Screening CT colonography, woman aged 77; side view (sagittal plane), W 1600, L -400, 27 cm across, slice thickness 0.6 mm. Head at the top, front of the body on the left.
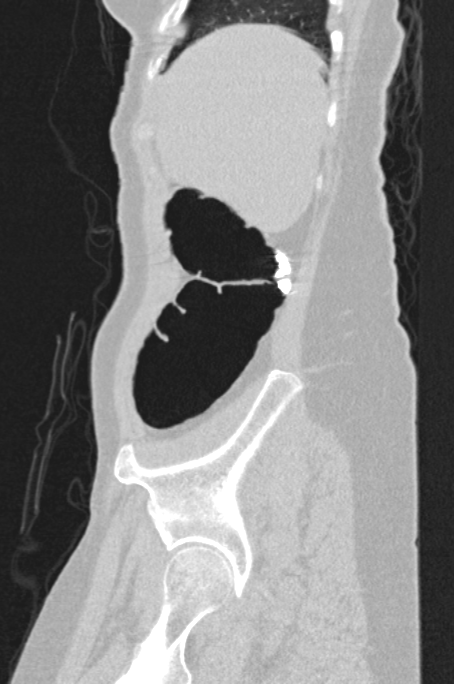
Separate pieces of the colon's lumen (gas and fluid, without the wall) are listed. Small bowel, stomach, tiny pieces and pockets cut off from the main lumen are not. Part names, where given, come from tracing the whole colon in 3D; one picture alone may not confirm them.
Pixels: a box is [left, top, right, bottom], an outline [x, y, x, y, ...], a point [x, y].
The fluid lies against the back wall of the bowel, so the patient is supine (face up).
The plane lies 9 cm right of the midline. Colon lumen: 2 pieces.
1. Ascending colon near the cecum: outline [193, 280, 213, 285, 219, 295, 224, 285, 289, 280, 290, 287, 288, 294, 281, 295, 284, 297, 272, 311, 269, 327, 256, 341, 251, 357, 229, 387, 200, 413, 157, 428, 144, 421, 137, 409, 134, 378, 138, 358, 152, 332, 168, 342, 169, 336, 161, 331, 157, 321, 169, 303, 181, 314, 187, 312, 177, 298]; 4.7 cm wide; a little fluid, contrast-tagged, about 2370 HU, up to 9 mm deep, fluid at [276, 280, 290, 294].
2. Hepatic flexure running into the ascending colon: outline [184, 188, 194, 190, 198, 199, 216, 199, 243, 221, 244, 228, 255, 228, 265, 246, 273, 253, 280, 251, 285, 255, 290, 272, 277, 278, 271, 275, 273, 280, 260, 276, 218, 282, 203, 276, 201, 269, 194, 273, 184, 268, 174, 253, 170, 238, 173, 231, 165, 220, 168, 203]; 4.0 cm wide; fluid fills about 5%, tagged bright, near 1590 HU, up to 11 mm deep, fluid at [273, 253, 290, 278].